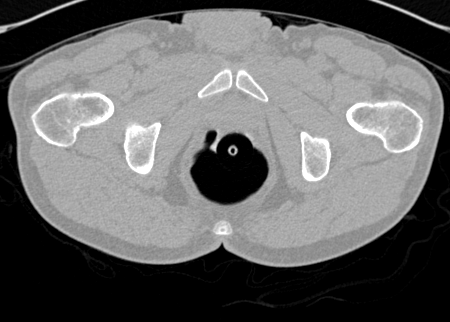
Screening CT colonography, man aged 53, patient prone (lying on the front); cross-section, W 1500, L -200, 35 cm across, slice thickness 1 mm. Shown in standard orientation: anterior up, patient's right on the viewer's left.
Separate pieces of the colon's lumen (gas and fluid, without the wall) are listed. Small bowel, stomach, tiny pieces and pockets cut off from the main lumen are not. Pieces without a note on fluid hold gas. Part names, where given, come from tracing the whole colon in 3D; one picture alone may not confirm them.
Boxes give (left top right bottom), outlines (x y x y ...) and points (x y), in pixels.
Level: about 16 cm below the top of the iliac crests. 2 separate pieces of colon lumen.
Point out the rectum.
Near the midline, (191 134 267 203), 4.2 cm wide, gas, with bright residue at its wall; near the midline, (206 131 215 145), 0.6 cm wide.